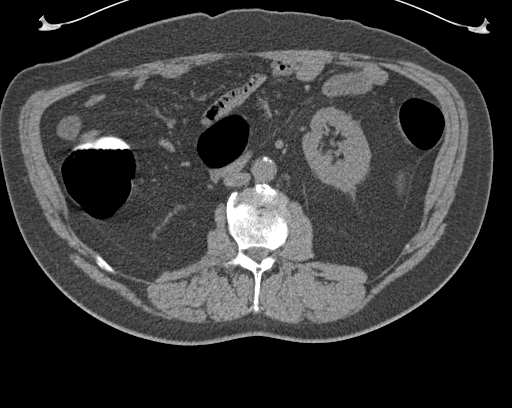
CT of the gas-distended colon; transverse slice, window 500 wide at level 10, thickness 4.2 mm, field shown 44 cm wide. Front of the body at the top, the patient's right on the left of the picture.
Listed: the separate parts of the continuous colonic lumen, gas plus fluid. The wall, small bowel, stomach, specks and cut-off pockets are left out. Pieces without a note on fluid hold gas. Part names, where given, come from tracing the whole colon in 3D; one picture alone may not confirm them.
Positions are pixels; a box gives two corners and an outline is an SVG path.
The fluid lies against the front wall of the bowel, so the patient is prone.
Level: about 7 cm above the iliac crests. Colon lumen: 3 pieces.
Colon, on the patient's right, at x1=63 y1=138 x2=133 y2=205: 3.9 cm wide, 15% of it is fluid, tagged bright, near 370 HU, up to 13 mm deep, fluid at x1=77 y1=138 x2=128 y2=152. Colon, on the patient's right, at x1=199 y1=119 x2=246 y2=165: 3.1 cm wide. Colon, on the patient's left, at x1=401 y1=100 x2=442 y2=147: 3.3 cm wide.